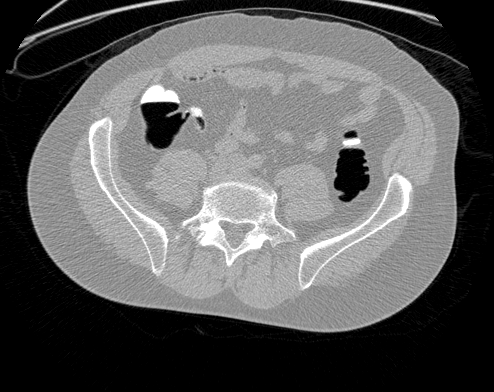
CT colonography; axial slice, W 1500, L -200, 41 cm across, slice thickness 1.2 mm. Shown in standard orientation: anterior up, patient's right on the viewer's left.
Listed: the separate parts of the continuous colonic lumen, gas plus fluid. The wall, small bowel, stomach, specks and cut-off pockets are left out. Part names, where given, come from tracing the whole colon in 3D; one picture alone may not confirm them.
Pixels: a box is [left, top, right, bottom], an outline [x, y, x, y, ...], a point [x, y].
The fluid lies against the anterior wall of the bowel, so the patient is prone.
The slice lies about 3 cm below the top of the iliac crests. 2 separate pieces of colon lumen.
1. Cecum near the ascending colon, on the patient's right: outline [153, 85, 160, 85, 165, 90, 174, 92, 177, 97, 177, 107, 164, 116, 169, 118, 179, 113, 180, 118, 184, 119, 165, 147, 153, 145, 147, 137, 149, 123, 143, 114, 141, 100, 146, 91]; 2.5 cm wide; 30% of it is fluid, tagged bright, near 1060 HU, up to 17 mm deep, fluid at [141, 85, 178, 104].
2. Junction of the sigmoid and descending colon, on the patient's left: [334, 149, 368, 200]; 2.3 cm wide; filled with gas.
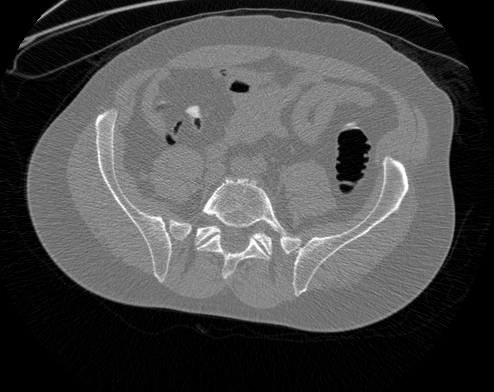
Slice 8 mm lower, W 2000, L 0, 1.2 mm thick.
The open lumen of the colon shows in one place.
1. Sigmoid colon near the descending colon, on the patient's left: [336, 130, 369, 181]; 2.1 cm wide; filled with gas.
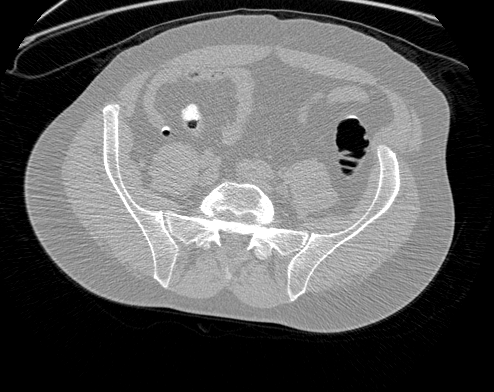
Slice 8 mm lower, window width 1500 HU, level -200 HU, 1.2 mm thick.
The open lumen of the colon shows in one place.
1. Sigmoid colon near the descending colon, on the patient's left: [336, 119, 368, 157]; 2.1 cm wide; gas-filled; some tagged residue lies along the wall.